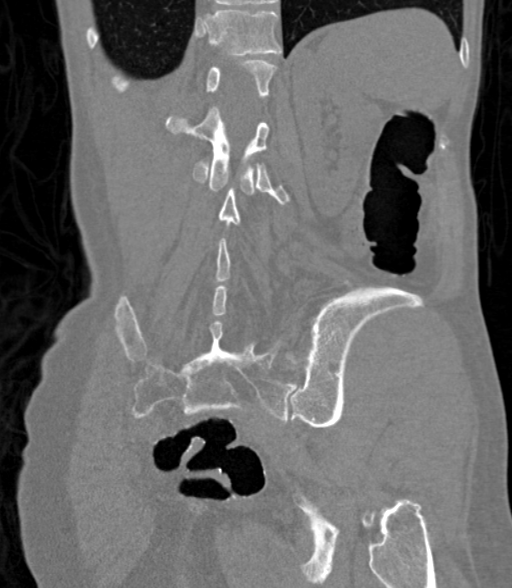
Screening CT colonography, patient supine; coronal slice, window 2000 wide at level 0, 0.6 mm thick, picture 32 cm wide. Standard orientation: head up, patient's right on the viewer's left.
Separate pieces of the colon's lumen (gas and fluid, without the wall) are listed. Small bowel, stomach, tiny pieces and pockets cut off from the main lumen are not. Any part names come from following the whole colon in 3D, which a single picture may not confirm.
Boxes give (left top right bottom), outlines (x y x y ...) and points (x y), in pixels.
3 separate pieces of colon lumen.
Sigmoid colon near the rectum, on the patient's right, at outline (210 419 226 420 234 429 235 437 224 446 226 450 243 447 255 453 263 477 259 490 247 495 234 491 229 475 221 467 187 467 206 444 205 439 198 435 189 438 176 467 158 467 154 450 160 441): 2.1 cm wide, gas, with bright residue at its wall. Rectum near the sigmoid colon at (180 479 229 499): 1.1 cm wide, filled with gas. Descending colon, on the patient's left, at (364 113 434 273): 3.3 cm wide, a trace of fluid.